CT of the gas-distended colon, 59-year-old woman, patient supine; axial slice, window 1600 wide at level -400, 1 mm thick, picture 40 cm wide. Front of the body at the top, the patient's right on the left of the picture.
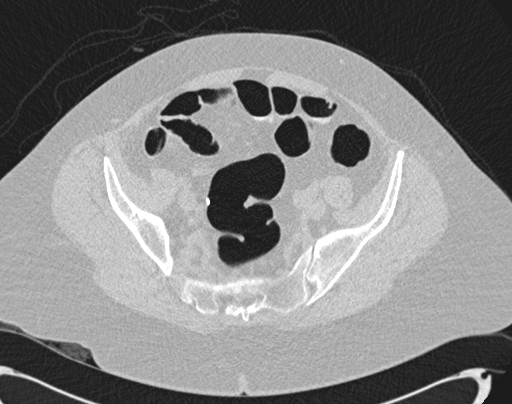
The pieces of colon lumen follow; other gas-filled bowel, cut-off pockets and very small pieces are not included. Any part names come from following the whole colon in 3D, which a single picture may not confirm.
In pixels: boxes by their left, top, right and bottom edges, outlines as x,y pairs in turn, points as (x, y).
The slice lies about 8 cm below the iliac crests. Colon lumen: 3 pieces.
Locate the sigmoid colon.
Sigmoid colon near the rectum, near the midline, (l=207, t=154, r=284, b=263), 3.2 cm wide, gas-filled, no fluid; on the patient's left, (l=275, t=117, r=308, b=155), 2.4 cm wide, filled with gas; on the patient's left, (l=332, t=125, r=369, b=166), 2.7 cm wide, gas only.